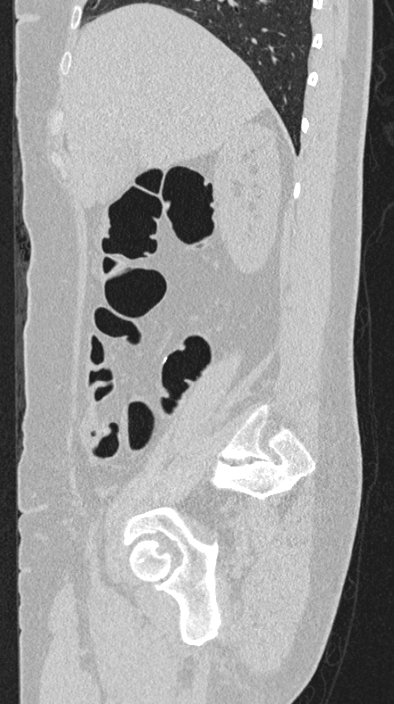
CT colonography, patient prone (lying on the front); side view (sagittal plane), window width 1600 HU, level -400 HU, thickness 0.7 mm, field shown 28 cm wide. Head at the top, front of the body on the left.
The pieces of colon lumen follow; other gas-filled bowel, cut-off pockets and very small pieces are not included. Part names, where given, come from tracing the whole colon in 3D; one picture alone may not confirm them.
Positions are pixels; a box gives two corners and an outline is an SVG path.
The plane lies 5 cm right of the midline. Colon lumen: 6 pieces.
Transverse colon near the hepatic flexure at x1=100 y1=187 x2=161 y2=258: 3.0 cm wide, a little fluid, up to 8 mm deep, fluid at x1=100 y1=210 x2=110 y2=222. Transverse colon at x1=103 y1=257 x2=114 y2=272: 0.7 cm wide, gas only. Transverse colon at x1=105 y1=268 x2=165 y2=316: 3.1 cm wide, filled with gas. Sigmoid colon at outline M139 401L149 409L153 422L150 435L144 445L139 448H133L130 445L129 424L121 421L125 418L123 415L125 413L121 411L119 407L126 404L138 403Z: 1.8 cm wide, almost all gas. Transverse colon running into the hepatic flexure at x1=136 y1=169 x2=161 y2=192: 1.3 cm wide, filled with gas. Hepatic flexure at x1=162 y1=167 x2=213 y2=242: 2.9 cm wide, filled with gas.